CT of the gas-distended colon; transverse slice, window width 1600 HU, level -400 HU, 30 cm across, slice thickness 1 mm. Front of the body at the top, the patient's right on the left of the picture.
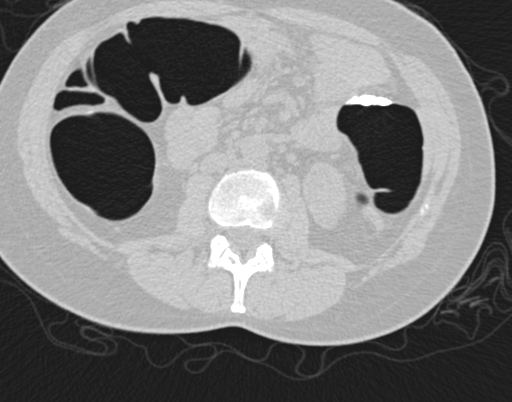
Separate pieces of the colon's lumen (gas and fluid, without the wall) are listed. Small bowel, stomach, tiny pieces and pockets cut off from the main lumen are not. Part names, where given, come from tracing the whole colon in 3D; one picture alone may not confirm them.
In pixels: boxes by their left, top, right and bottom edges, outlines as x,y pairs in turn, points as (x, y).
Position: prone (lying on the front), as the fluid layers on the front side.
Level: about 6 cm above the top of the iliac crests. 3 separate pieces of colon lumen.
Ascending colon, on the patient's right, at (l=51, t=113, r=154, b=219): 5.4 cm wide, gas-filled, no fluid. Transverse colon, on the patient's right, at (l=94, t=18, r=249, b=121): 4.4 cm wide, gas-filled, no fluid. Descending colon, on the patient's left, at (l=338, t=95, r=422, b=212): 3.9 cm wide, about 5% fluid, tagged (1720 HU), up to 7 mm deep, fluid at (l=344, t=95, r=392, b=106).